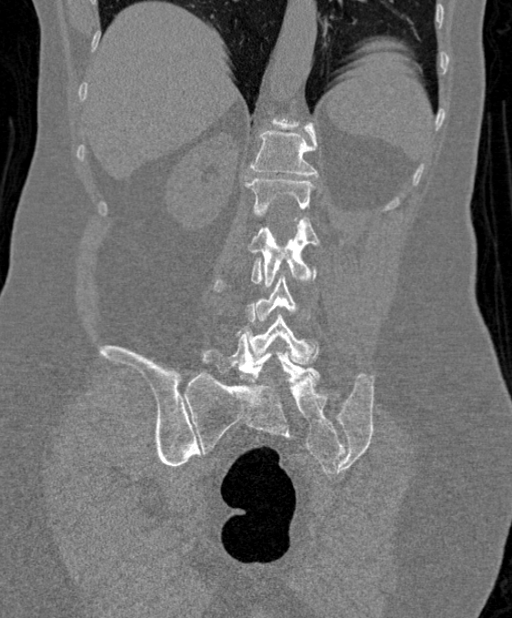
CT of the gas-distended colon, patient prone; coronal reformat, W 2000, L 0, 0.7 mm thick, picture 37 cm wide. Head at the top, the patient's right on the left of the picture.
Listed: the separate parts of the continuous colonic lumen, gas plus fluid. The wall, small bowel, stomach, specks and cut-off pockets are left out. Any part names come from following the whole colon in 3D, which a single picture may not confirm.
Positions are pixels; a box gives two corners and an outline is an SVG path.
The open lumen of the colon shows in one place.
Loop of colon, near the midline, at x1=221 y1=447 x2=294 y2=562: 4.1 cm wide, filled with gas.